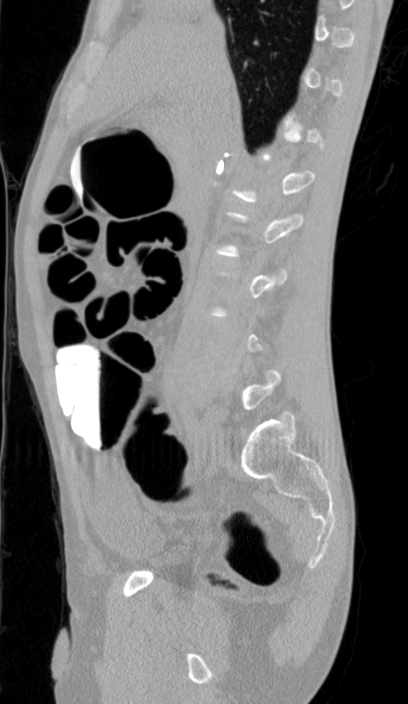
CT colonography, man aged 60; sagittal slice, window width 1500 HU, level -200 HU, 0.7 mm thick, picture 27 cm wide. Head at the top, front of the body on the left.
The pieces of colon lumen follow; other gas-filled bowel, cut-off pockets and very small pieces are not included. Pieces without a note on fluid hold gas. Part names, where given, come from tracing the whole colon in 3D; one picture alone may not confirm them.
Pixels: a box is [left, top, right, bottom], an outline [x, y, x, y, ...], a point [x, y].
Patient prone (lying on the front): fluid settles along the front wall.
The plane lies 3 cm right of the midline. Colon lumen: 4 pieces.
1. Cecum: [57, 347, 140, 449]; 4.8 cm wide; about 60% fluid, tagged (1010 HU), up to 33 mm deep, fluid at [57, 347, 105, 449].
2. Transverse colon: [70, 131, 172, 217]; 5.2 cm wide; fluid fills about 10%, tagged (480 HU), up to 13 mm deep, fluid at [70, 148, 88, 197].
3. Sigmoid colon: outline [149, 405, 154, 405, 148, 409, 152, 415, 167, 418, 161, 433, 175, 438, 185, 454, 175, 493, 177, 498, 174, 495, 165, 500, 150, 497, 127, 466, 125, 448, 138, 429, 136, 420]; 3.6 cm wide.
4. Rectum near the sigmoid colon: outline [236, 516, 241, 516, 241, 521, 243, 518, 244, 523, 246, 522, 251, 528, 259, 531, 264, 551, 275, 562, 278, 571, 271, 583, 255, 583, 237, 571, 228, 559, 235, 542, 232, 524]; 2.4 cm wide.